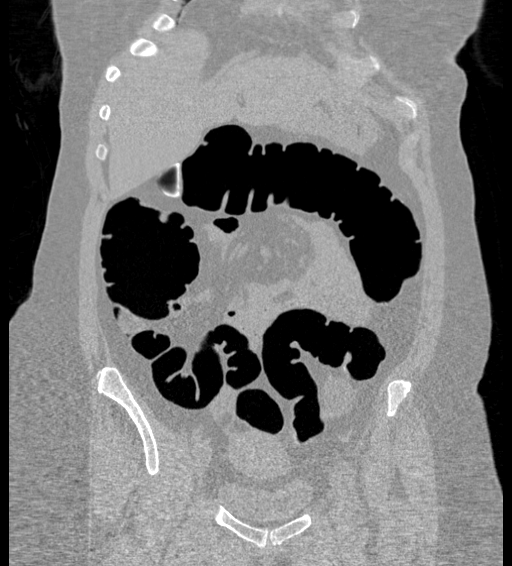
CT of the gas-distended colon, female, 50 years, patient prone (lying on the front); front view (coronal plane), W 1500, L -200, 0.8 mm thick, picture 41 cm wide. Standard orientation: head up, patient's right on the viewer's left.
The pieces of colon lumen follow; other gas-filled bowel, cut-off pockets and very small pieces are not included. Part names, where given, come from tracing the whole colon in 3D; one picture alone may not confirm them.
In pixels: boxes by their left, top, right and bottom edges, outlines as x,y pairs in turn, points as (x, y).
The open lumen of the colon shows in 5 places.
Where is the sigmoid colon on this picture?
Near the midline, (l=237, t=389, r=282, b=433), 2.6 cm wide, gas only; sigmoid colon near the descending colon, on the patient's left, outline (305,309,322,315,325,326,332,321,347,326,349,333,355,328,371,331,384,356,371,376,357,379,347,366,352,360,349,350,340,364,334,366,320,361,318,355,302,348,295,339,288,344,299,352,289,362,302,363,315,385,322,424,319,432,302,441,293,423,295,406,305,395,290,399,282,396,268,378,262,352,264,334,278,317), 2.8 cm wide, no fluid.
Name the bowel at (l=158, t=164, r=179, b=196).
Transverse colon near the right colic (hepatic) flexure, 1.7 cm wide, part gas, part fluid.
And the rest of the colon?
Cecum near the ascending colon, on the patient's right, (l=101, t=198, r=199, b=319), 6.5 cm wide, gas-filled, no fluid.
Transverse colon near the right colic (hepatic) flexure, across the midline, outline (226,125,247,133,250,156,256,145,264,155,268,144,284,151,310,143,318,152,328,149,355,162,357,172,362,167,378,177,389,201,397,200,411,214,418,232,414,242,420,243,416,271,402,279,392,298,376,301,366,293,350,248,355,236,343,233,334,211,327,218,290,206,287,197,276,203,272,192,266,207,253,211,253,188,239,214,225,211,229,189,215,210,183,201,183,161,208,144,211,130), 5.0 cm wide, filled with gas.